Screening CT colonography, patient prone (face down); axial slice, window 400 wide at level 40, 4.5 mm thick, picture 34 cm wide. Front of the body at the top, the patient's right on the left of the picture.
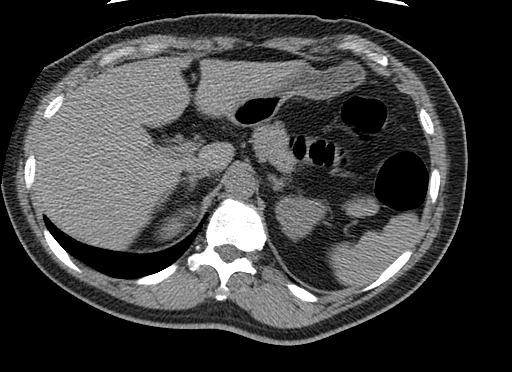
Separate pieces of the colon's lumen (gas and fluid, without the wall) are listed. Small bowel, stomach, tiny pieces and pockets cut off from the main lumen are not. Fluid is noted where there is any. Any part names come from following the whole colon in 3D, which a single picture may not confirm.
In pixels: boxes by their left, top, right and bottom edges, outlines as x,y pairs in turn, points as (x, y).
The slice lies about 16 cm above the top of the iliac crests. The open lumen of the colon shows in 2 places.
| Part | Side | Place | Width |
| --- | --- | --- | --- |
| transverse colon near the splenic flexure | on the patient's left | (l=343, t=98, r=385, b=129) | 1.6 cm |
| descending colon running into the splenic flexure | on the patient's left | (l=376, t=153, r=427, b=208) | 3.2 cm |
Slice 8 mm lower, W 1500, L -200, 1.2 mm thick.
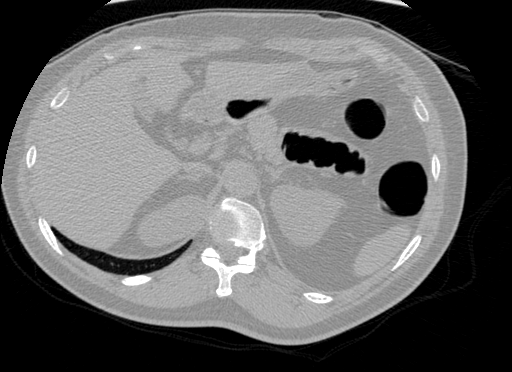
2 separate pieces of colon lumen.
| Part | Side | Place | Width |
| --- | --- | --- | --- |
| transverse colon near the splenic flexure | on the patient's left | (l=346, t=99, r=384, b=138) | 2.2 cm |
| descending colon near the splenic flexure | on the patient's left | (l=379, t=162, r=426, b=215) | 3.0 cm |
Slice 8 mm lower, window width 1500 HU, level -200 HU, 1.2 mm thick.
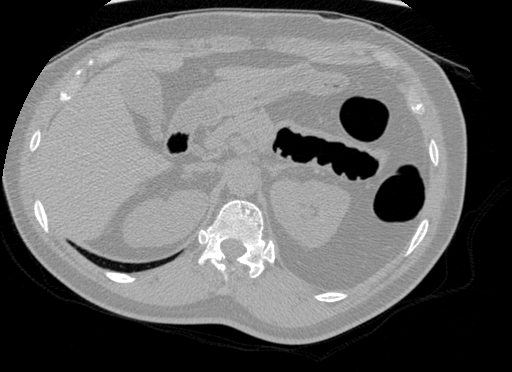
2 separate pieces of colon lumen.
| Part | Side | Place | Width |
| --- | --- | --- | --- |
| transverse colon | on the patient's left | (l=340, t=97, r=388, b=141) | 2.8 cm |
| descending colon near the splenic flexure | on the patient's left | (l=374, t=165, r=423, b=221) | 3.0 cm |